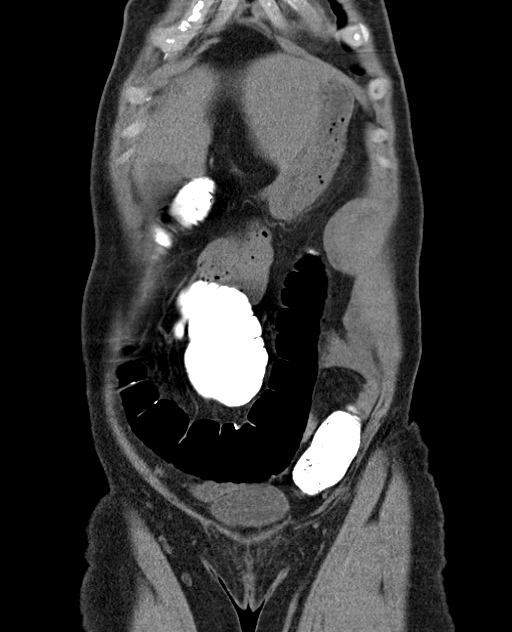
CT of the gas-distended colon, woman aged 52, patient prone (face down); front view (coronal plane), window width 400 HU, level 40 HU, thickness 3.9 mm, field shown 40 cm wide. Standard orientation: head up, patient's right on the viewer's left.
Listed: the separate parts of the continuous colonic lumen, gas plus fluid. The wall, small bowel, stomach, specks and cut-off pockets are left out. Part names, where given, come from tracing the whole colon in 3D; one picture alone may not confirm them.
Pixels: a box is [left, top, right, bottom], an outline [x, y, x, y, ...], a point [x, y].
The open lumen of the colon shows in 6 places.
| Part | Side | Place | Width | Content |
| --- | --- | --- | --- | --- |
| transverse colon | on the patient's right | [122, 366, 141, 381] | 1.0 cm | gas-filled, no fluid |
| transverse colon | on the patient's right | [125, 383, 156, 417] | 1.9 cm | filled with gas |
| transverse colon | across the midline | outline [307, 262, 318, 267, 320, 277, 316, 280, 321, 284, 313, 344, 314, 375, 306, 417, 288, 462, 263, 478, 217, 479, 179, 465, 146, 442, 132, 423, 160, 401, 173, 405, 186, 420, 175, 450, 188, 440, 193, 424, 201, 420, 217, 424, 218, 439, 226, 424, 232, 424, 235, 431, 246, 424, 254, 429, 259, 427, 249, 419, 249, 414, 266, 391, 280, 392, 270, 386, 276, 363, 295, 363, 279, 352, 278, 339, 285, 334, 278, 325, 281, 313, 295, 308, 286, 300, 285, 292, 291, 288, 287, 282, 293, 273, 303, 275] | 4.0 cm | gas only |
| transverse colon | on the patient's right | [167, 177, 213, 227] | 2.7 cm | fluid-filled, almost no gas, tagged (790 HU) |
| cecum near the ascending colon | on the patient's right | [185, 284, 266, 405] | 5.9 cm | fluid-filled, almost no gas, contrast-tagged, about 840 HU |
| sigmoid colon | on the patient's left | outline [335, 413, 359, 418, 356, 452, 340, 478, 331, 485, 311, 494, 303, 492, 294, 481, 293, 471, 312, 446, 320, 426] | 3.4 cm | fluid-filled, almost no gas, tagged (930 HU) |